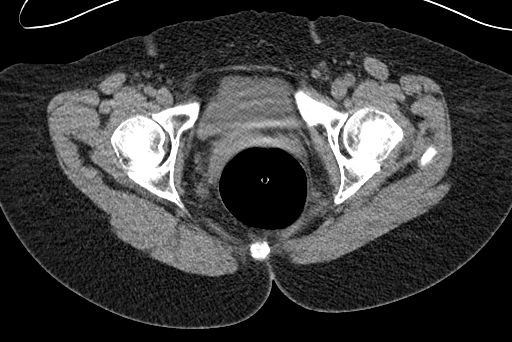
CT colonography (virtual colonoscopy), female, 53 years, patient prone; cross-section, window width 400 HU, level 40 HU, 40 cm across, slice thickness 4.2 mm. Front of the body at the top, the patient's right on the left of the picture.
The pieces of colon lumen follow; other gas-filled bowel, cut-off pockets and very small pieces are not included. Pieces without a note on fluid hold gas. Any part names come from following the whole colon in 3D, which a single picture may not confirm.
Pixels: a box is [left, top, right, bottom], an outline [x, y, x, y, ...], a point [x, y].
The slice lies about 15 cm below the iliac crests. The open lumen of the colon shows in one place.
1. Rectum, near the midline: [220, 151, 305, 226]; 5.8 cm wide.